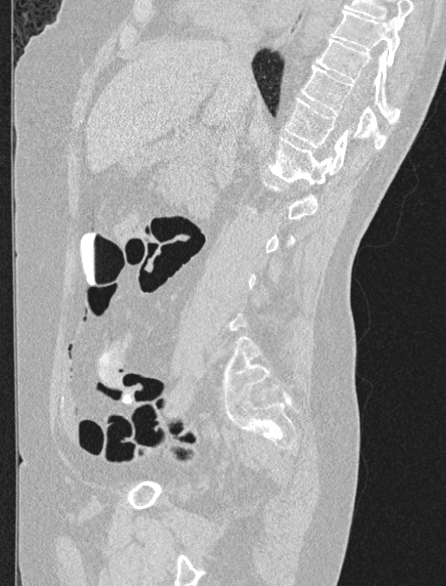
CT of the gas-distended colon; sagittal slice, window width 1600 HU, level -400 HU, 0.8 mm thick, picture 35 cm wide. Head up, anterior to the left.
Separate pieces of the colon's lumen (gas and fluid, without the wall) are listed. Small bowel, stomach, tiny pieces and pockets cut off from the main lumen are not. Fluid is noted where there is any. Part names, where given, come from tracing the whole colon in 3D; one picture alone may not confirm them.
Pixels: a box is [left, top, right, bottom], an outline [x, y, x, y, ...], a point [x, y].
Patient prone (lying on the front): fluid settles along the anterior wall.
The plane lies 3 cm right of the midline. Colon lumen: one piece.
| Part | Place | Width | Content |
| --- | --- | --- | --- |
| colonic loop | [80, 234, 123, 284] | 3.1 cm | 40% of it is fluid, tagged (700 HU), up to 14 mm deep, fluid at [80, 234, 97, 284] |